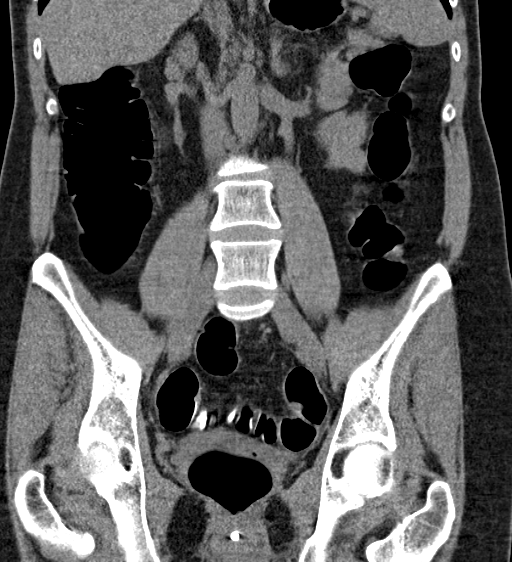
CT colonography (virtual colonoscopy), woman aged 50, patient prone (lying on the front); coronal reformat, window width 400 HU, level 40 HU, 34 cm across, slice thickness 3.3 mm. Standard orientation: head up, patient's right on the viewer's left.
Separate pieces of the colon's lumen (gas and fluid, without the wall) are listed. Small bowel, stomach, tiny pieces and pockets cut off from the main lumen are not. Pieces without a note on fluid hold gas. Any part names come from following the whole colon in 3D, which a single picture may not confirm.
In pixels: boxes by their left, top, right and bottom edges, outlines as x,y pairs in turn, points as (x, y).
The open lumen of the colon shows in 11 places.
1. Hepatic flexure running into the ascending colon, on the patient's right: (l=60, t=69, r=151, b=268); 4.2 cm wide.
2. Sigmoid colon, on the patient's right: (l=158, t=370, r=197, b=430); 2.0 cm wide.
3. Rectum, near the midline: (l=190, t=456, r=269, b=510); 3.0 cm wide.
4. Sigmoid colon, near the midline: (l=198, t=320, r=235, b=372); 1.7 cm wide.
5. Sigmoid colon, near the midline: (l=282, t=420, r=314, b=449); 1.8 cm wide.
6. Sigmoid colon, on the patient's left: outline (296,369,303,369,309,373,316,391,322,399,324,411,318,422,311,420,304,414,310,409,302,400,290,397,288,394,287,381,291,373); 1.8 cm wide.
7. Left colic (splenic) flexure, on the patient's left: (l=350, t=46, r=408, b=94); 2.6 cm wide.
8. Descending colon, on the patient's left: outline (370,207,375,207,378,210,383,219,382,223,394,227,400,238,387,250,371,257,364,252,364,248,372,240,371,236,366,236,358,244,354,244,351,240,351,232,357,221); 1.6 cm wide.
9. Junction of the sigmoid and descending colon, on the patient's left: (l=365, t=260, r=401, b=287); 1.7 cm wide.
10. Transverse colon near the left colic (splenic) flexure, on the patient's left: (l=369, t=113, r=407, b=179); 2.5 cm wide.
11. Transverse colon near the left colic (splenic) flexure, on the patient's left: (l=391, t=96, r=407, b=111); 1.0 cm wide.